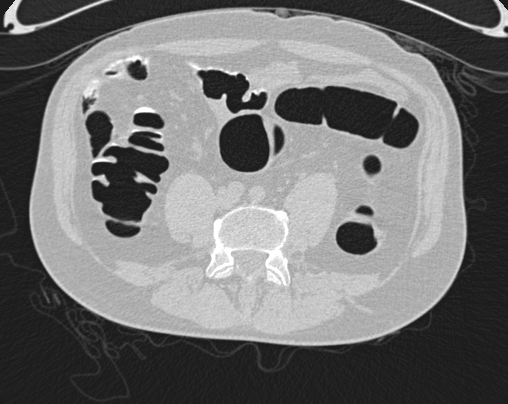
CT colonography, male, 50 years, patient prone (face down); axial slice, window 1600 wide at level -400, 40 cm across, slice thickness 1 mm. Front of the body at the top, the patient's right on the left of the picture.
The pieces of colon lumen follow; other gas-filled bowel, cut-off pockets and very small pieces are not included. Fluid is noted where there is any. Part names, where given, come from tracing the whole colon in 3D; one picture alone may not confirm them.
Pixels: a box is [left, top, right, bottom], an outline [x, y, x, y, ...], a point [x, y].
Level: about 1 cm above the top of the iliac crests. Colon lumen: 10 pieces.
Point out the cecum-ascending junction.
Cecum near the ascending colon, on the patient's right, outline [110, 147, 132, 148, 167, 160, 167, 167, 158, 174, 158, 181, 134, 171, 132, 178, 135, 182, 151, 184, 156, 189, 153, 193, 144, 191, 150, 203, 138, 220, 120, 219, 104, 212, 103, 203, 93, 195, 93, 181, 105, 187, 110, 184, 104, 173, 92, 172, 95, 163, 115, 164, 118, 161, 114, 155, 103, 155], 3.2 cm wide, gas-filled; some tagged residue lies along the wall; on the patient's right, outline [107, 221, 112, 221, 114, 223, 120, 223, 125, 226, 131, 226, 139, 229, 136, 233, 129, 236, 117, 235, 111, 232, 107, 227], 0.9 cm wide.
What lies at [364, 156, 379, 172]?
Junction of the sigmoid and descending colon, 1.2 cm wide.
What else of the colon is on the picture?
Cecum, on the patient's right, outline [137, 132, 149, 132, 159, 135, 159, 137, 147, 137, 150, 140, 160, 144, 162, 146, 162, 149, 159, 150, 149, 148, 129, 141, 129, 138, 134, 133], 1.1 cm wide, gas, with bright residue at its wall.
Cecum, on the patient's right, [134, 108, 163, 127], 1.4 cm wide, fluid fills about 20%, tagged (790 HU), up to 5 mm deep, fluid at [137, 108, 153, 113].
Sigmoid colon, near the midline, [220, 115, 268, 171], 3.7 cm wide.
Sigmoid colon, on the patient's left, outline [331, 86, 395, 102, 391, 117, 395, 118, 401, 109, 410, 114, 417, 122, 414, 137, 405, 146, 394, 146, 384, 142, 382, 134, 371, 138, 331, 127, 323, 114, 320, 123, 300, 122, 282, 117, 275, 109, 278, 97, 289, 89, 323, 91], 3.3 cm wide.
Sigmoid colon, near the midline, [275, 127, 283, 152], 0.6 cm wide.
Descending colon, on the patient's left, [337, 223, 375, 253], 2.3 cm wide.
Junction of the sigmoid and descending colon, on the patient's left, [357, 206, 371, 214], 0.5 cm wide.